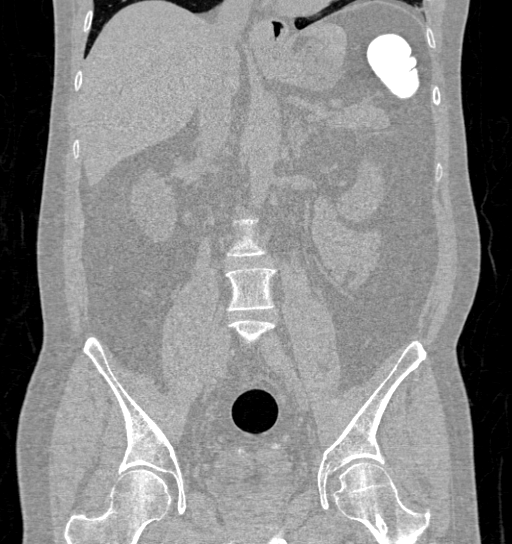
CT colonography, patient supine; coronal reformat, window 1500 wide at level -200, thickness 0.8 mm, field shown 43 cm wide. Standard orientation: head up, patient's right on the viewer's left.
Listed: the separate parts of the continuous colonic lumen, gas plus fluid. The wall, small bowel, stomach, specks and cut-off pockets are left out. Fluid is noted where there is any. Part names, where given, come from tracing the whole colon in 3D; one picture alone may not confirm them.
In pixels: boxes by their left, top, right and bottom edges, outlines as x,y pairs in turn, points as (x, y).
The open lumen of the colon shows in 2 places.
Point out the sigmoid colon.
Near the midline, (l=232, t=389, r=277, b=432), 3.5 cm wide.
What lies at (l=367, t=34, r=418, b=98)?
Descending colon running into the splenic flexure, 3.5 cm wide, filled with fluid, contrast-tagged, about 880 HU.